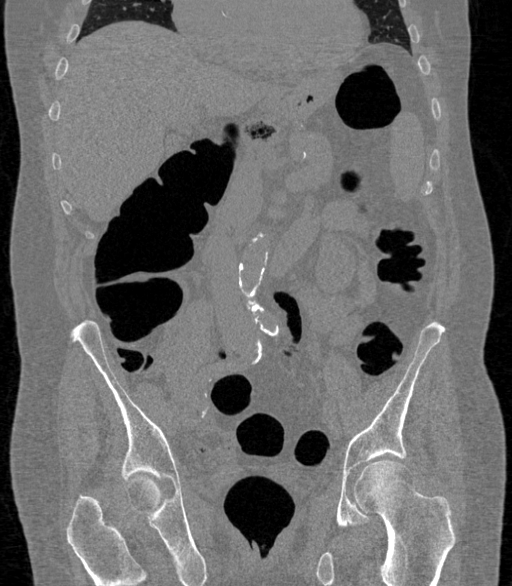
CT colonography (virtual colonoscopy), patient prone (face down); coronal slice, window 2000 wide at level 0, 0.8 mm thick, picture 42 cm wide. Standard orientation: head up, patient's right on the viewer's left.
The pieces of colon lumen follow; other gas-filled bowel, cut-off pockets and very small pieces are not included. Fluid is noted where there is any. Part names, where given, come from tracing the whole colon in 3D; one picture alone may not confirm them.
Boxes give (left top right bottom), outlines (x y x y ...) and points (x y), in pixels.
The open lumen of the colon shows in 11 places.
1. Stretch from the right colic (hepatic) flexure to the cecum-ascending junction, on the patient's right: outline (203 139 218 146 230 142 234 155 220 198 215 204 202 203 207 220 199 231 188 234 193 251 190 258 170 269 137 270 98 282 98 246 110 221 121 214 123 203 148 178 162 186 161 166 179 152 195 155 191 144); 6.0 cm wide.
2. Cecum, on the patient's right: (96 278 181 340); 4.2 cm wide.
3. Sigmoid colon, near the midline: (211 375 250 413); 3.0 cm wide.
4. Rectum, near the midline: outline (250 477 262 477 283 488 294 506 287 525 276 534 265 556 261 555 260 549 264 550 266 544 260 547 253 538 250 544 231 522 224 507 230 489); 4.7 cm wide.
5. Right colic (hepatic) flexure, near the midline: (227 125 236 136); 0.6 cm wide.
6. Sigmoid colon, near the midline: (237 413 283 455); 3.3 cm wide.
7. Sigmoid colon, on the patient's left: (295 431 328 464); 2.4 cm wide.
8. Splenic flexure, on the patient's left: (336 65 399 128); 4.7 cm wide.
9. Descending colon, on the patient's left: (342 173 357 189); 1.1 cm wide.
10. Junction of the sigmoid and descending colon, on the patient's left: outline (373 323 383 324 401 344 399 353 395 350 391 353 391 360 394 363 377 374 363 370 361 365 366 365 367 363 358 356 357 351 360 344 367 343 375 337 375 334 363 333); 2.3 cm wide.
11. Transverse colon, on the patient's left: outline (383 230 410 232 412 239 405 245 420 248 420 251 415 255 416 258 424 261 415 269 420 277 417 280 411 279 404 282 408 286 408 290 404 288 402 283 382 280 378 275 379 262 392 256 390 251 384 252 377 245); 2.4 cm wide.